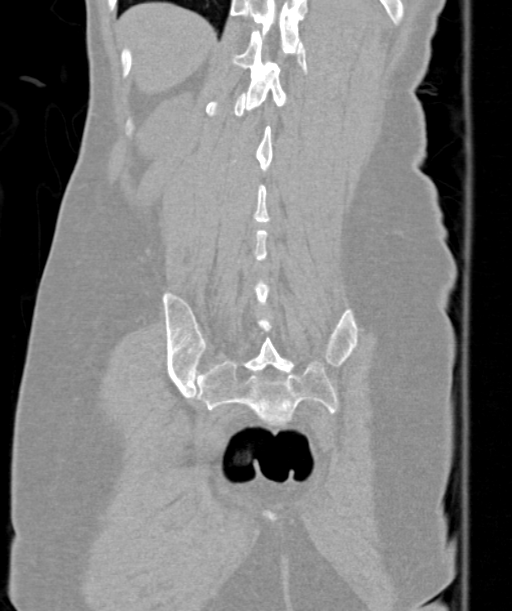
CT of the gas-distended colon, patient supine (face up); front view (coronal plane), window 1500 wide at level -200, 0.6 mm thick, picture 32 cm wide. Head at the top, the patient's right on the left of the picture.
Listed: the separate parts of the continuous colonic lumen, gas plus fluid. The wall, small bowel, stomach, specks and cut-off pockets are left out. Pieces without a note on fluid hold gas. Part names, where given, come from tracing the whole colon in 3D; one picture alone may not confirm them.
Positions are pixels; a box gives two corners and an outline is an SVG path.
One piece of colon lumen.
1. Rectum near the sigmoid colon, near the midline: x1=223 y1=428 x2=312 y2=481; 2.3 cm wide; almost all gas.